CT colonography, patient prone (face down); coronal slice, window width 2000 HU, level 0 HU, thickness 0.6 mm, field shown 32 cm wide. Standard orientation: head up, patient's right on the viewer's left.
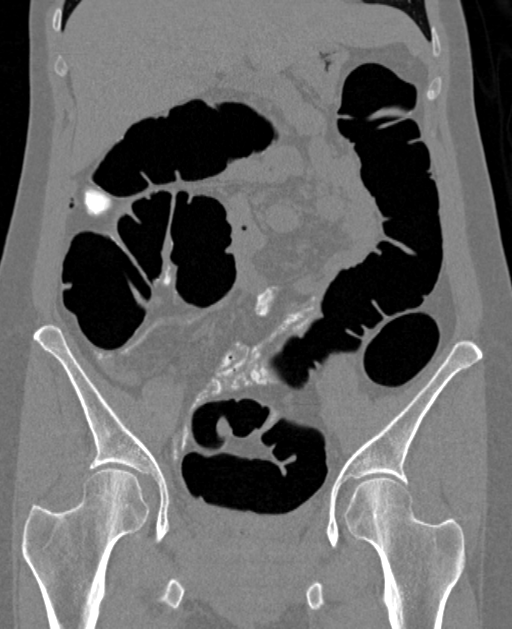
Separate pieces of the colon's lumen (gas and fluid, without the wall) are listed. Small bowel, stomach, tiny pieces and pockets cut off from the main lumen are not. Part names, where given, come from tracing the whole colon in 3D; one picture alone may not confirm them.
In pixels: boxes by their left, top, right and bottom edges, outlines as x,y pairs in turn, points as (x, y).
Colon lumen: 9 pieces.
1. Ascending colon near the cecum, on the patient's right: (l=62, t=232, r=150, b=349); 3.7 cm wide; gas-filled, no fluid.
2. Ascending colon near the right colic (hepatic) flexure, on the patient's right: (l=84, t=188, r=111, b=215); 1.4 cm wide; fluid-filled, almost no gas, contrast-tagged, about 1140 HU.
3. Transverse colon running into the right colic (hepatic) flexure, on the patient's right: outline (191,101,202,101,215,110,225,102,246,105,269,123,273,137,262,150,228,158,221,171,201,179,182,179,179,170,174,169,174,181,156,184,140,171,147,185,129,195,111,194,94,181,101,162,132,125,146,118,166,118,171,109); 4.3 cm wide; no fluid.
4. Cecum-ascending junction, on the patient's right: outline (159,191,169,193,170,200,159,251,160,271,151,281,120,236,118,222,121,217,129,216,137,224,141,224,132,204,138,199,150,199,151,195); 2.1 cm wide; gas only.
5. Cecum, on the patient's right: (l=171, t=191, r=235, b=307); 3.5 cm wide; no fluid.
6. Sigmoid colon, across the midline: outline (280,420,297,428,311,428,323,441,325,476,306,500,282,513,260,513,206,502,202,495,190,492,182,464,191,452,207,459,226,454,237,459,267,460,285,477,285,465,295,462,296,454,278,459,273,453,276,443,267,445,262,440,263,434); 3.1 cm wide; gas-filled, no fluid.
7. Sigmoid colon, near the midline: outline (231,399,235,402,243,399,254,400,262,409,266,407,268,414,259,427,254,427,242,437,233,433,229,421,224,414,221,414,215,423,216,437,221,442,216,443,216,446,198,443,193,432,193,418,196,410,210,402,225,402); 1.9 cm wide; gas-filled, no fluid.
8. Splenic flexure running into the transverse colon, on the patient's left: outline (366,63,387,68,415,89,412,108,382,106,365,119,395,118,377,130,404,120,417,126,419,137,406,143,419,141,428,152,425,171,437,195,439,270,415,307,388,315,371,299,380,320,373,326,360,323,362,335,344,329,360,340,357,348,333,349,321,361,313,359,305,380,293,386,275,358,290,339,302,339,324,317,325,293,339,272,363,263,370,253,380,256,380,242,417,254,384,231,383,222,391,217,383,215,364,184,356,143,338,127,339,118,354,117,338,112,345,81); 3.8 cm wide; no fluid.
9. Sigmoid-descending junction, on the patient's left: (l=364, t=313, r=438, b=385); 3.4 cm wide; no fluid.